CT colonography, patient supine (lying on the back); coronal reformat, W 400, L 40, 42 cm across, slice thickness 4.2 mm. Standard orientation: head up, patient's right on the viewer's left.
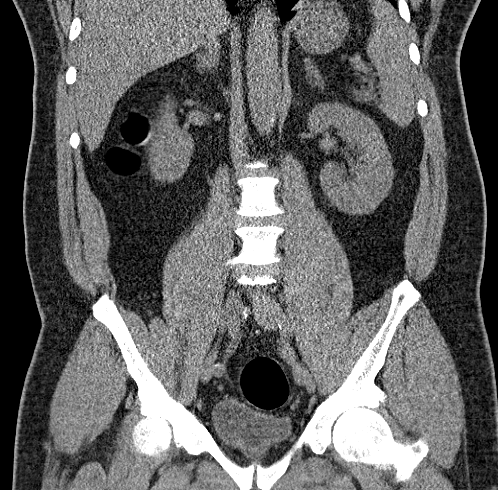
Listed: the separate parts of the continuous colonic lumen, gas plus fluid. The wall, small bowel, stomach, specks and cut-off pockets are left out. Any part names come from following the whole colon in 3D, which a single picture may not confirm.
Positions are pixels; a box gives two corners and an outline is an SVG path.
3 separate pieces of colon lumen.
1. Ascending colon, on the patient's right: x1=109 y1=150 x2=136 y2=172; 1.6 cm wide; no fluid.
2. Ascending colon near the right colic (hepatic) flexure, on the patient's right: x1=124 y1=119 x2=144 y2=140; 1.3 cm wide; gas, with bright residue at its wall.
3. Upper rectum or lowest sigmoid colon, near the midline: x1=242 y1=359 x2=287 y2=407; 3.5 cm wide; filled with gas.